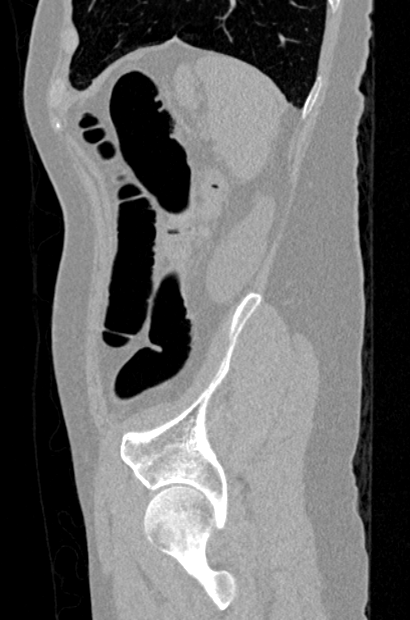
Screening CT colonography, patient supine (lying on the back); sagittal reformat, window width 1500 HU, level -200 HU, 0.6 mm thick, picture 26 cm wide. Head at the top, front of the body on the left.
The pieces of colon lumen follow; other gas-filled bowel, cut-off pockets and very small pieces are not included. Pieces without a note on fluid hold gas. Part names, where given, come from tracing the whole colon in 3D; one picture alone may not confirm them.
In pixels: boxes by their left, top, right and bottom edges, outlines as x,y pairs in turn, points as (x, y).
The plane lies 9 cm left of the midline. Colon lumen: 8 pieces.
1. Transverse colon near the splenic flexure: (l=80, t=114, r=96, b=127); 0.6 cm wide.
2. Transverse colon: (l=84, t=128, r=103, b=142); 0.8 cm wide.
3. Transverse colon: (l=99, t=142, r=114, b=158); 0.8 cm wide.
4. Transverse colon: (l=103, t=332, r=127, b=346); 0.8 cm wide.
5. Transverse colon: (l=105, t=199, r=155, b=333); 2.5 cm wide.
6. Descending colon running into the splenic flexure: outline (131,72,141,73,153,83,153,100,161,102,156,110,165,110,171,119,168,137,184,151,189,185,187,203,178,212,162,207,122,153,110,102,116,83); 3.2 cm wide.
7. Junction of the sigmoid and descending colon: outline (171,275,176,279,185,309,184,318,190,325,187,356,172,376,134,395,121,397,115,384,123,366,142,348,156,352,163,350,150,340,149,332,154,300,161,283); 2.4 cm wide.
8. Transverse colon: (l=119, t=184, r=139, b=198); 0.8 cm wide.